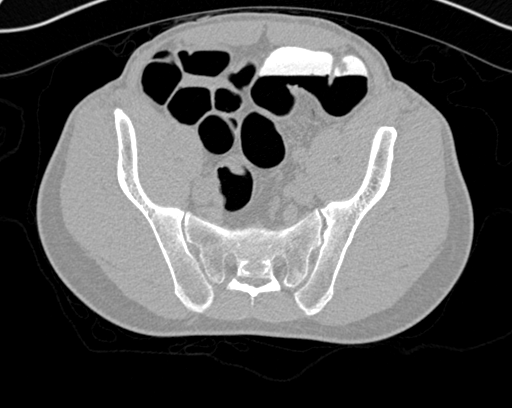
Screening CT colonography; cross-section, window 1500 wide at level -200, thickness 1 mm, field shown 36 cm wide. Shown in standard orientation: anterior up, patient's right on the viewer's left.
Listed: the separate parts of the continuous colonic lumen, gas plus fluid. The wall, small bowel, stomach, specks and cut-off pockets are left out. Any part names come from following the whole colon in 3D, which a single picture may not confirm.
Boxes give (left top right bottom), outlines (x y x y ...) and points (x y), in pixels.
Patient prone (lying on the front): fluid settles along the front wall.
Height: about 8 cm below the top of the iliac crests. The open lumen of the colon shows in 3 places.
Loop of colon, near the midline, at (218 167 251 210): 1.9 cm wide, no fluid. Loop of colon, near the midline, at (241 113 284 167): 2.8 cm wide, no fluid. Loop of colon, on the patient's left, at (251 47 367 115): 2.6 cm wide, about 45% fluid, tagged (630 HU), up to 22 mm deep, fluid at (259 47 329 77) and (333 56 367 77).